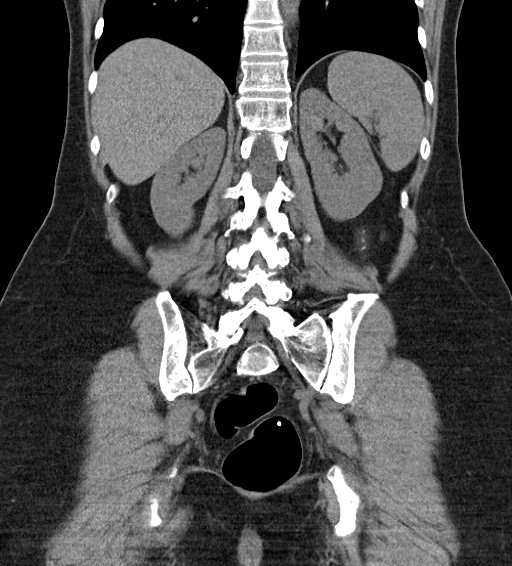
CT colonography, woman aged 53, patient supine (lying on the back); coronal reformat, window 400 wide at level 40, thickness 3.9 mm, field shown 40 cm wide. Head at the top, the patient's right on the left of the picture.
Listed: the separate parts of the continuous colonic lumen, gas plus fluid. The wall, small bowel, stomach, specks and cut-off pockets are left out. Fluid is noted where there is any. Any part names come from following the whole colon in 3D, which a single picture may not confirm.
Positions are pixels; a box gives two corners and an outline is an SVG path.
2 separate pieces of colon lumen.
1. Sigmoid colon near the rectum, near the midline: outline M260 385L269 386L275 391V403L246 424H233L230 428L231 432L224 433L221 431L216 420L218 406L224 400L234 396L245 399L249 388Z; 2.1 cm wide.
2. Rectum near the sigmoid colon, near the midline: x1=224 y1=418 x2=300 y2=488; 4.0 cm wide.